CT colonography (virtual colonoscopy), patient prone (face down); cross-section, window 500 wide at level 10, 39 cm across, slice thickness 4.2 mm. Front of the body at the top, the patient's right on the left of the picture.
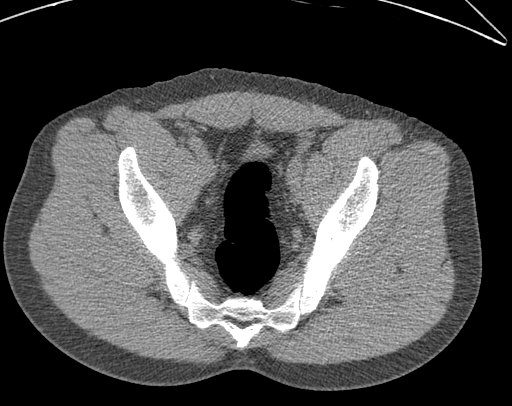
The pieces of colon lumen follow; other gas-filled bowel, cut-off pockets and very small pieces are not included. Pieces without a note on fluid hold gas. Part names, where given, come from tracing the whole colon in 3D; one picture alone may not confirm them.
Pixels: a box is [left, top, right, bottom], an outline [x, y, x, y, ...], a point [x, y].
Height: about 9 cm below the top of the iliac crests. One piece of colon lumen.
1. Upper rectum or lowest sigmoid colon, near the midline: [217, 165, 278, 291]; 3.4 cm wide.